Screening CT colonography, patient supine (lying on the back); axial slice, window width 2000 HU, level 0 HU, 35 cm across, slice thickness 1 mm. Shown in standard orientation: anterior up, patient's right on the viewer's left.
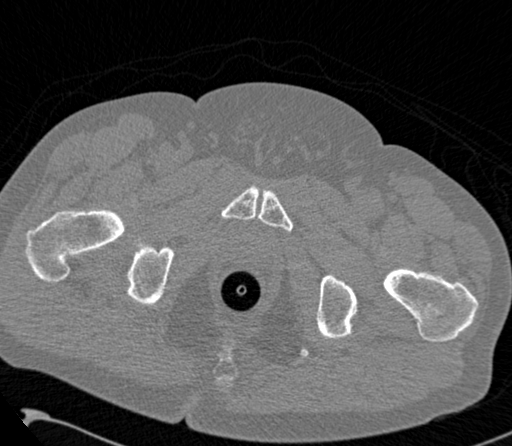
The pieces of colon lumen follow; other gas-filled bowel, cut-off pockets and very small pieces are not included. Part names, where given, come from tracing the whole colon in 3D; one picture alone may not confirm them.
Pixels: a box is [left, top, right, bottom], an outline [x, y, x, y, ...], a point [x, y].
Level: about 18 cm below the iliac crests. Colon lumen: one piece.
Rectum, near the midline, at [222, 272, 259, 310]: 2.5 cm wide, gas-filled, no fluid.